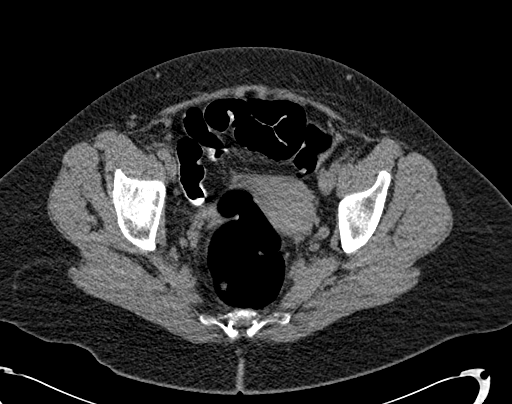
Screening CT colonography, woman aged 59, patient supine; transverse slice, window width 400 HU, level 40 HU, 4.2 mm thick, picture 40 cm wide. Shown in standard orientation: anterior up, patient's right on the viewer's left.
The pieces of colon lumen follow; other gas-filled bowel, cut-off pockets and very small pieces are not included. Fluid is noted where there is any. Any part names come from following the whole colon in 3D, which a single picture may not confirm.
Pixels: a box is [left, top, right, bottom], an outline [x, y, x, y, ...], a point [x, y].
Level: about 11 cm below the iliac crests. The open lumen of the colon shows in 2 places.
1. Rectum near the sigmoid colon, near the midline: outline [233, 193, 248, 198, 277, 239, 275, 248, 256, 247, 255, 253, 260, 258, 278, 255, 283, 262, 277, 292, 257, 306, 225, 300, 229, 277, 214, 269, 210, 261, 217, 233, 240, 219, 238, 210, 226, 213, 221, 208, 222, 200]; 3.7 cm wide.
2. Sigmoid colon, on the patient's left: [308, 128, 326, 149]; 1.2 cm wide.